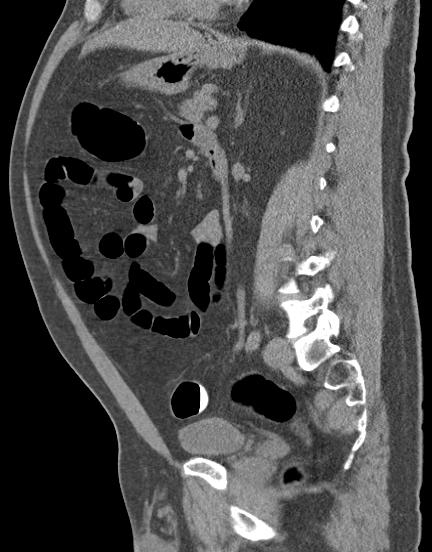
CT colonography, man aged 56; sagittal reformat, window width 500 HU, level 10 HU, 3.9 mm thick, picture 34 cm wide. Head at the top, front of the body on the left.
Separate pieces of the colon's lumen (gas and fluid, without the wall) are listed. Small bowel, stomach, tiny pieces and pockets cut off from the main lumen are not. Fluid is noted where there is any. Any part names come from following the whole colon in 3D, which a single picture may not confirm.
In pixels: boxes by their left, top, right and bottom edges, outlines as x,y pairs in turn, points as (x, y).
The fluid lies against the back wall of the bowel, so the patient is supine.
The plane lies 3 cm left of the midline. The open lumen of the colon shows in 3 places.
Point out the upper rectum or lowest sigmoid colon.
Outline (255,378,260,378,264,383,271,383,290,396,293,410,288,417,285,419,273,418,258,408,254,398,244,398,235,393,242,384), 2.2 cm wide.
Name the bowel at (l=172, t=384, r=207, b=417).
Sigmoid colon, 2.4 cm wide, fluid fills about 20%, tagged bright, near 620 HU, up to 8 mm deep, fluid at (l=198, t=385, r=207, b=410).
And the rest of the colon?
Transverse colon, (l=73, t=104, r=143, b=160), 3.7 cm wide.